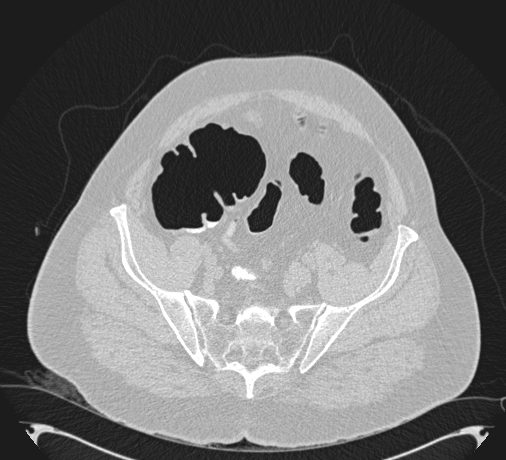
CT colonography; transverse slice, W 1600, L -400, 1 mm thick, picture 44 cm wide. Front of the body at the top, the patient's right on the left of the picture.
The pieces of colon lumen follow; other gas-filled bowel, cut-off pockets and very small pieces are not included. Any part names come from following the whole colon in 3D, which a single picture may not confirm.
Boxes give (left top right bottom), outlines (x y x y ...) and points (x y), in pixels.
Position: supine (face up), as the fluid layers on the posterior side.
Height: about 7 cm below the iliac crests. 4 separate pieces of colon lumen.
Cecum near the ascending colon, on the patient's right, at (152 123 265 232): 5.2 cm wide, a little fluid, contrast-tagged, about 320 HU, fluid at (173 220 217 232). Sigmoid colon, near the midline, at outline (269 183 276 186 280 191 280 197 277 201 271 224 260 231 252 231 250 229 248 217 253 210 259 206 267 192 267 185): 1.9 cm wide, gas-filled, no fluid. Sigmoid colon, on the patient's left, at (290 153 323 203): 2.5 cm wide, gas-filled, no fluid. Sigmoid colon near the descending colon, on the patient's left, at (351 178 380 232): 2.0 cm wide, filled with gas.